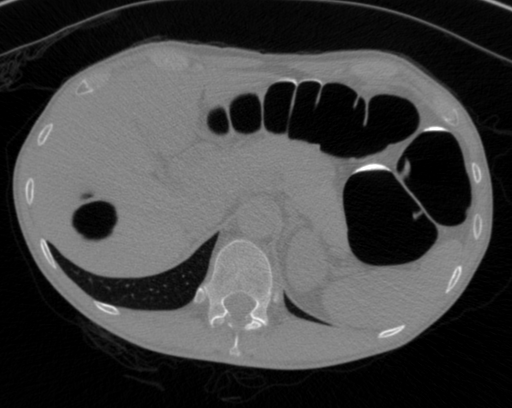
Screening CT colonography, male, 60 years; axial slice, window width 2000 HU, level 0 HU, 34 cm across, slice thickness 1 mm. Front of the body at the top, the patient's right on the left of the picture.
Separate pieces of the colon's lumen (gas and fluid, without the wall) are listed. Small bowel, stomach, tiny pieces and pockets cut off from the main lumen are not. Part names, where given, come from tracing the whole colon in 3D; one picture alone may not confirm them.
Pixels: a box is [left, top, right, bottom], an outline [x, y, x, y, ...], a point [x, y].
The fluid lies against the front wall of the bowel, so the patient is prone.
Level: about 15 cm above the iliac crests. Colon lumen: 7 pieces.
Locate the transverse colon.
Near the midline, [209, 110, 227, 131], 1.1 cm wide, gas only; near the midline, [231, 95, 260, 131], 2.0 cm wide, gas only; on the patient's left, [264, 78, 297, 132], 1.7 cm wide, fluid fills about 10%, tagged bright, near 300 HU, up to 6 mm deep, fluid at [277, 78, 297, 86]; on the patient's left, [289, 79, 417, 156], 3.2 cm wide, gas only; on the patient's left, [398, 126, 470, 224], 3.8 cm wide, a little fluid, contrast-tagged, about 720 HU, up to 5 mm deep, fluid at [424, 126, 447, 132].
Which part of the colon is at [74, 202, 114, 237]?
Hepatic flexure, 2.2 cm wide, gas-filled, no fluid.
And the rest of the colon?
Descending colon near the left colic (splenic) flexure, on the patient's left, [344, 164, 436, 264], 4.4 cm wide, 5% of it is fluid, tagged (810 HU), up to 7 mm deep, fluid at [354, 164, 388, 174].